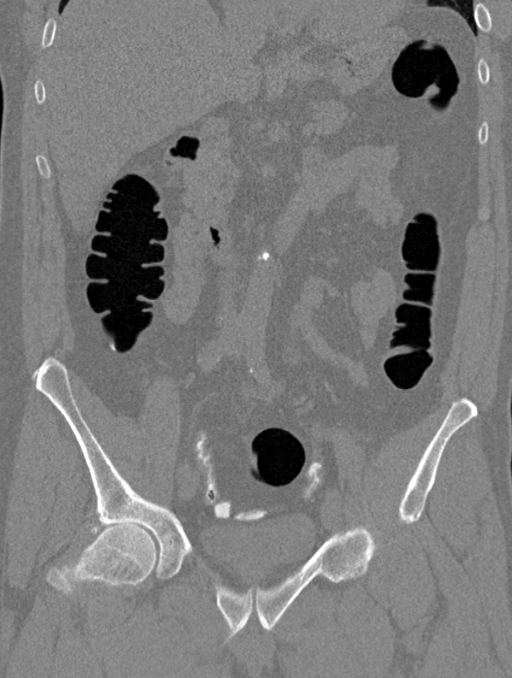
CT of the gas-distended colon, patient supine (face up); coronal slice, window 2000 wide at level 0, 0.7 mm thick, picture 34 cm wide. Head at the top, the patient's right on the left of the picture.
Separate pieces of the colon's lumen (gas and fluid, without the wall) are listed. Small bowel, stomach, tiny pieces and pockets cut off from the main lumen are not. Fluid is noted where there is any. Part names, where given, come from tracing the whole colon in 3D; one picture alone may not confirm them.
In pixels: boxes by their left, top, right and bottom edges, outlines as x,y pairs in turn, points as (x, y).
Colon lumen: 6 pieces.
Ascending colon, on the patient's right, at outline (128,175,153,189,158,199,151,210,164,219,166,235,148,240,162,247,162,258,139,265,161,267,161,292,155,298,134,297,150,305,140,309,150,318,121,351,103,322,111,309,95,311,87,293,90,283,109,279,89,276,87,260,92,254,108,256,92,242,112,234,96,225,101,211,111,211,104,204,112,201,110,193,119,192,114,185): 3.1 cm wide. Sigmoid colon, near the midline, at (l=253, t=429, r=304, b=486): 3.0 cm wide. Descending colon near the sigmoid colon, on the patient's left, at outline (401,305,429,309,429,345,424,349,431,361,413,386,408,388,398,387,385,369,385,362,388,359,417,352,421,348,408,343,392,345,394,332,407,324,397,321,396,312): 2.1 cm wide. Left colic (splenic) flexure, on the patient's left, at outline (419,41,422,41,419,49,430,51,436,46,443,48,454,67,458,81,454,93,445,105,432,103,431,100,441,91,435,80,416,97,398,91,395,86,392,73,396,61,408,46): 2.7 cm wide. Descending colon, on the patient's left, at (l=402, t=214, r=438, b=270): 2.3 cm wide. Descending colon, on the patient's left, at (l=404, t=275, r=434, b=302): 1.4 cm wide.